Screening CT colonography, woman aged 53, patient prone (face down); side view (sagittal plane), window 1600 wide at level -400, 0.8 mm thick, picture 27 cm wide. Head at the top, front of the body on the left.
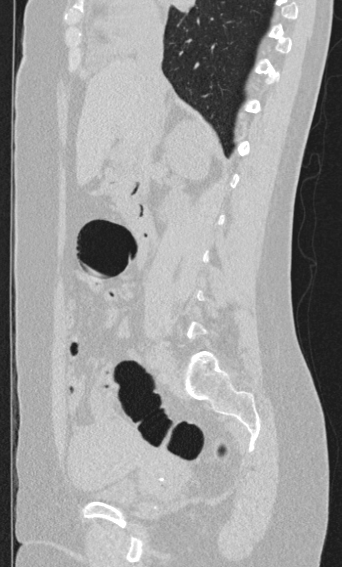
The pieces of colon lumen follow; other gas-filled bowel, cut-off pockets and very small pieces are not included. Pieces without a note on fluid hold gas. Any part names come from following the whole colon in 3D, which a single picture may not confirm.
Positions are pixels; a box gives two corners and an outline is an SVG path.
The plane lies 3 cm right of the midline. 3 separate pieces of colon lumen.
1. Transverse colon: x1=77 y1=220 x2=136 y2=275; 3.8 cm wide.
2. Sigmoid colon: outline M123 361H134L150 376L153 384L151 391L159 396L158 407L170 421L157 445L143 436L138 428L142 421H133L120 400L121 387L115 379V368Z; 2.6 cm wide.
3. Sigmoid colon: x1=168 y1=422 x2=202 y2=459; 2.5 cm wide.